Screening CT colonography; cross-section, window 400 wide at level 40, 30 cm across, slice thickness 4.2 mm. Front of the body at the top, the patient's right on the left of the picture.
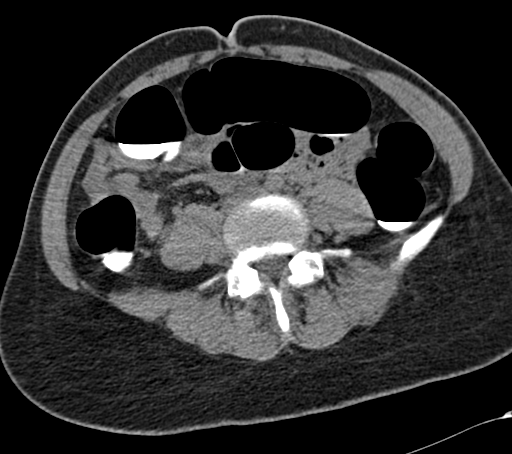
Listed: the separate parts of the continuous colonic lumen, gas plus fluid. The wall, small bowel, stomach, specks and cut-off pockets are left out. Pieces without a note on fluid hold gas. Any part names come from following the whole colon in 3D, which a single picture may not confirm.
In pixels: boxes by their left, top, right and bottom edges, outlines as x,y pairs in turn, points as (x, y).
Position: supine (face up), as the fluid layers on the posterior side.
Height: at the top of the iliac crests. The open lumen of the colon shows in 7 places.
1. Loop of colon, on the patient's right: (l=77, t=197, r=133, b=252); 2.5 cm wide.
2. Loop of colon, on the patient's right: (l=117, t=87, r=181, b=158); 3.5 cm wide; about 20% fluid, tagged bright, near 1010 HU, up to 12 mm deep, fluid at (l=119, t=139, r=177, b=158).
3. Loop of colon, across the midline: (l=186, t=59, r=367, b=136); 3.5 cm wide; a little fluid, tagged (250 HU), up to 3 mm deep, fluid at (l=325, t=132, r=343, b=136).
4. Loop of colon, on the patient's right: (l=215, t=145, r=238, b=169); 1.1 cm wide.
5. Loop of colon, near the midline: (l=233, t=124, r=292, b=167); 2.5 cm wide.
6. Loop of colon, on the patient's left: outline (368,161,375,162,389,173,412,181,419,187,422,195,421,206,409,225,390,229,379,223,359,180,360,168); 2.8 cm wide; about 10% fluid, tagged bright, near 810 HU, up to 7 mm deep, fluid at (l=378, t=218, r=412, b=229).
7. Loop of colon, on the patient's left: (l=379, t=124, r=431, b=173); 2.6 cm wide.
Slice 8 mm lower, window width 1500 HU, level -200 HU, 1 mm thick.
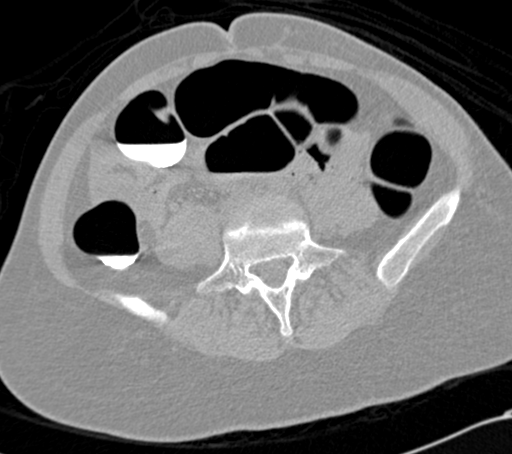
7 separate pieces of colon lumen.
1. Loop of colon, on the patient's right: (l=74, t=201, r=138, b=268); 3.1 cm wide; about 15% fluid, contrast-tagged, about 1590 HU, up to 10 mm deep, fluid at (l=93, t=252, r=137, b=268).
2. Loop of colon, on the patient's right: (l=115, t=91, r=185, b=167); 2.9 cm wide; 35% of it is fluid, contrast-tagged, about 1030 HU, up to 17 mm deep, fluid at (l=118, t=139, r=185, b=167).
3. Loop of colon, across the midline: outline (227,60,263,63,337,82,353,94,356,110,343,122,319,122,295,94,279,101,274,94,267,107,253,109,211,135,193,134,177,112,176,90,195,71); 3.6 cm wide.
4. Loop of colon, near the midline: (l=206, t=115, r=293, b=188); 3.3 cm wide; 15% of it is fluid, untagged (80 HU), up to 11 mm deep, fluid at (l=209, t=171, r=270, b=188).
5. Loop of colon, near the midline: outline (277,112,294,112,301,116,310,126,310,129,305,137,302,140,300,139,298,141,295,139,278,118,276,115); 1.1 cm wide.
6. Loop of colon, on the patient's left: (l=371, t=132, r=430, b=186); 3.0 cm wide.
7. Loop of colon, on the patient's left: outline (374,185,409,194,409,204,404,211,398,215,388,214,382,209,375,197,373,191); 1.4 cm wide.
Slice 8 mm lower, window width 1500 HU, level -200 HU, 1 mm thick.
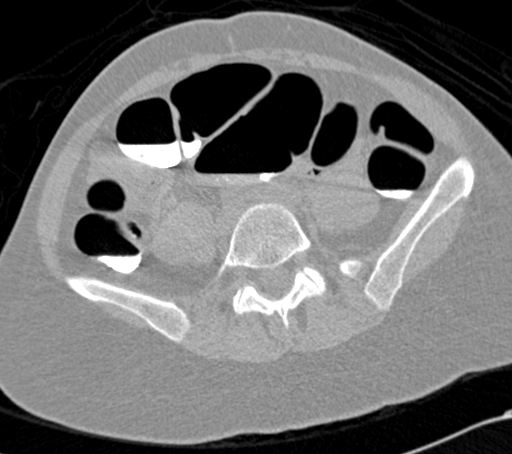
Colon lumen: 7 pieces.
1. Loop of colon, on the patient's right: outline (91,214,112,221,117,233,137,250,139,260,134,269,129,272,116,270,98,259,91,258,80,249,75,238,76,227,83,217); 2.3 cm wide; about 30% fluid, tagged (1750 HU), up to 12 mm deep, fluid at (l=90, t=252, r=139, b=272).
2. Loop of colon, on the patient's right: (l=88, t=181, r=123, b=209); 1.7 cm wide.
3. Loop of colon, on the patient's right: outline (225,64,258,65,270,77,208,135,191,131,192,137,199,140,193,156,183,156,172,166,158,167,133,160,122,151,117,137,122,113,134,103,154,98,167,104,174,140,180,141,181,115,171,99,173,88,194,74); 3.3 cm wide; 20% of it is fluid, tagged (1090 HU), up to 17 mm deep, fluid at (l=119, t=139, r=199, b=167).
4. Loop of colon, across the midline: outline (284,74,311,79,321,97,318,118,305,149,297,154,289,152,290,162,281,174,241,190,223,194,202,184,195,164,204,147,245,116); 3.9 cm wide; fluid fills about 15%, about 130 HU, up to 14 mm deep, fluid at (l=197, t=171, r=282, b=194).
5. Loop of colon, on the patient's left: (l=312, t=103, r=356, b=165); 2.0 cm wide.
6. Loop of colon, on the patient's left: (l=368, t=147, r=424, b=198); 2.7 cm wide; fluid fills about 15%, contrast-tagged, about 940 HU, up to 7 mm deep, fluid at (l=374, t=187, r=413, b=198).
7. Loop of colon, on the patient's left: outline (386,102,399,105,429,133,432,139,432,148,428,152,406,142,387,137,386,128,383,124,380,124,375,132,373,131,371,127,372,115,377,107); 1.7 cm wide.